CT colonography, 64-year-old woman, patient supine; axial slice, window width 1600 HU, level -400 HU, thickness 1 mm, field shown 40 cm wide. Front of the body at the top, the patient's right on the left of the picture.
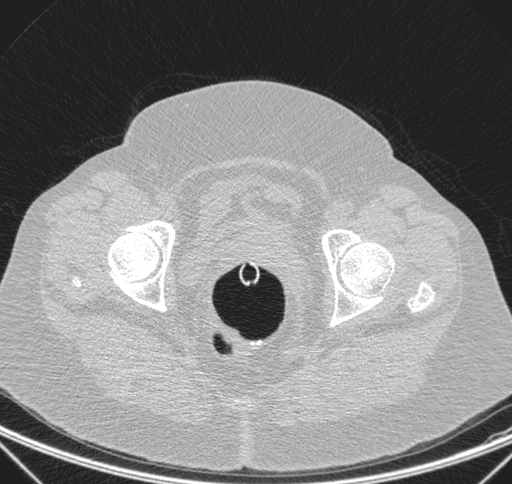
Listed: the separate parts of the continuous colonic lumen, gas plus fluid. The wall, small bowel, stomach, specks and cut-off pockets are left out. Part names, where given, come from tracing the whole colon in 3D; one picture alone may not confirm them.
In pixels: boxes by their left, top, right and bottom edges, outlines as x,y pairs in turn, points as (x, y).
The slice lies about 12 cm below the iliac crests. 3 separate pieces of colon lumen.
Rectum, near the midline, at outline (238,266,238,281,245,287,257,284,263,274,260,268,271,274,282,290,282,318,257,345,248,343,249,339,241,334,238,326,227,324,213,301,217,281): 3.8 cm wide, under 5% fluid, tagged bright, near 350 HU, up to 6 mm deep, fluid at (l=248, t=338, r=263, b=345). Rectum at (l=214, t=336, r=226, b=353): 0.7 cm wide, gas only. Colonic loop, near the midline, at (l=243, t=264, r=255, b=279): 0.8 cm wide, filled with gas.